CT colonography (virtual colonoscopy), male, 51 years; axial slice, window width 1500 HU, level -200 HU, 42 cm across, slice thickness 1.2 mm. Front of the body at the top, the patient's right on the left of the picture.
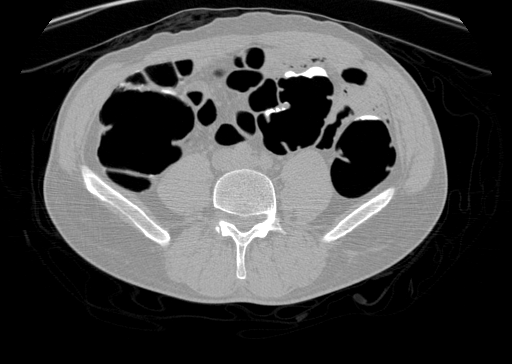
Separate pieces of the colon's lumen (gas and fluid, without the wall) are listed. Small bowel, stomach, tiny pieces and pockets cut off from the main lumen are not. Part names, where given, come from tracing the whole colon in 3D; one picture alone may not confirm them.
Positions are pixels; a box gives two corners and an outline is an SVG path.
Patient prone (face down): fluid settles along the anterior wall.
The slice lies about 1 cm below the top of the iliac crests. 5 separate pieces of colon lumen.
1. Cecum, on the patient's right: x1=98 y1=91 x2=193 y2=173; 5.1 cm wide; gas-filled; some tagged residue lies along the wall.
2. Cecum near the ascending colon, on the patient's right: outline M109 172L124 174L136 178H143L147 180L149 184L146 188L141 190H133L114 181L109 176Z; 1.1 cm wide; gas-filled, no fluid.
3. Cecum, on the patient's right: x1=128 y1=73 x2=144 y2=82; 0.6 cm wide; filled with gas.
4. Sigmoid colon, on the patient's left: outline M312 67L322 68L332 86L331 94L325 96L331 103L322 119L319 134L311 144L303 147L298 144L294 150L281 140L279 143L285 153H275L264 143L258 117L262 114L269 123L272 113L289 109L291 104L280 99V92L285 89L279 85V80L286 72L300 73Z; 3.2 cm wide; fluid fills about 10%, tagged (960 HU), up to 11 mm deep, fluid at x1=283 y1=67 x2=326 y2=79.
5. Descending colon near the sigmoid colon, on the patient's left: x1=331 y1=115 x2=395 y2=197; 3.8 cm wide; 5% of it is fluid, tagged (750 HU), up to 6 mm deep, fluid at x1=355 y1=115 x2=382 y2=121.